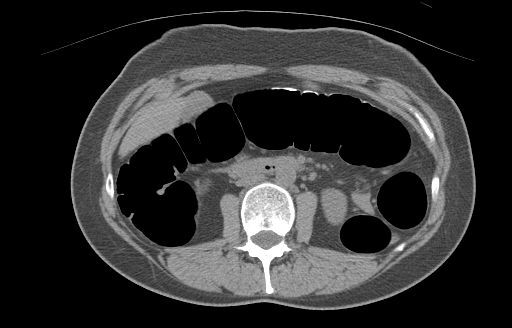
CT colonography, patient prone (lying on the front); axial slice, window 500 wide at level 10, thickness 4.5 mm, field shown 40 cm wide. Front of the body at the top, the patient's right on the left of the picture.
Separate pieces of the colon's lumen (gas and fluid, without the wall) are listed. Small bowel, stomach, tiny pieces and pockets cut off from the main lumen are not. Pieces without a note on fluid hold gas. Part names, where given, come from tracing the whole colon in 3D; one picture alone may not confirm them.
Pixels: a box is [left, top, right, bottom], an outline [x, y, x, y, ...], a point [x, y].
The slice lies about 9 cm above the top of the iliac crests. 6 separate pieces of colon lumen.
1. Hepatic flexure running into the ascending colon, on the patient's right: [118, 136, 195, 245]; 3.8 cm wide.
2. Transverse colon near the hepatic flexure, on the patient's right: outline [186, 126, 189, 126, 193, 129, 202, 151, 203, 160, 190, 160, 179, 142, 176, 132]; 1.4 cm wide.
3. Transverse colon, on the patient's right: [197, 105, 243, 160]; 3.2 cm wide.
4. Transverse colon, on the patient's left: [233, 88, 408, 165]; 4.5 cm wide.
5. Descending colon, on the patient's left: [341, 217, 388, 251]; 2.8 cm wide.
6. Transverse colon, on the patient's left: [378, 174, 425, 227]; 3.6 cm wide.
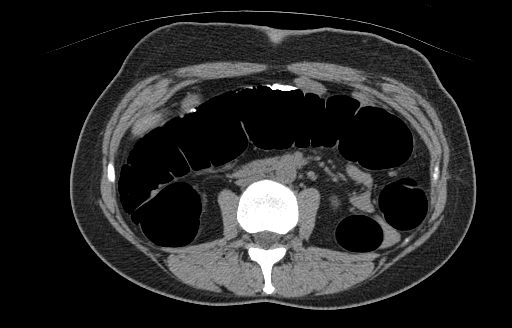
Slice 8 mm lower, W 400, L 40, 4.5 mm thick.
The open lumen of the colon shows in 5 places.
1. Transverse colon running into the hepatic flexure, on the patient's right: outline [158, 128, 166, 133, 188, 169, 182, 174, 175, 174, 168, 169, 166, 173, 171, 178, 157, 182, 156, 187, 151, 188, 146, 197, 128, 211, 122, 197, 129, 197, 131, 193, 120, 191, 122, 169, 133, 165, 128, 160, 135, 147]; 3.1 cm wide.
2. Ascending colon near the hepatic flexure, on the patient's right: [132, 184, 199, 245]; 4.0 cm wide.
3. Transverse colon, across the midline: outline [272, 85, 295, 87, 301, 92, 301, 106, 307, 95, 316, 96, 317, 104, 323, 102, 324, 112, 331, 98, 354, 100, 358, 104, 351, 114, 352, 120, 367, 107, 383, 110, 408, 130, 410, 151, 398, 164, 375, 168, 345, 156, 339, 137, 331, 143, 318, 144, 313, 144, 309, 137, 308, 144, 297, 145, 294, 136, 286, 147, 261, 147, 251, 139, 237, 111, 237, 122, 246, 140, 244, 148, 219, 164, 213, 163, 206, 152, 208, 165, 194, 168, 167, 125, 196, 113, 218, 97]; 4.6 cm wide; a little fluid, tagged (820 HU), up to 5 mm deep, fluid at [269, 85, 296, 91].
4. Descending colon, on the patient's left: [337, 216, 380, 250]; 2.7 cm wide.
5. Transverse colon, on the patient's left: [380, 185, 426, 228]; 3.0 cm wide.
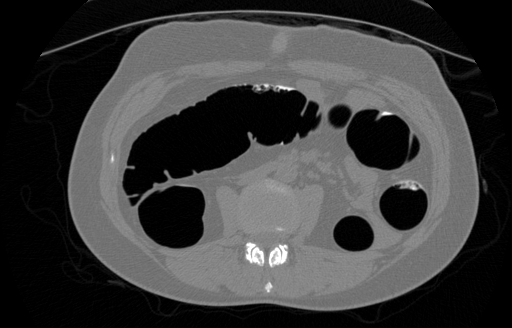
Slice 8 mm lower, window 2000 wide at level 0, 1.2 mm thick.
The open lumen of the colon shows in 7 places.
1. Transverse colon running into the hepatic flexure, on the patient's right: outline [265, 84, 292, 87, 303, 95, 301, 117, 309, 102, 317, 105, 316, 125, 303, 136, 297, 131, 290, 141, 272, 144, 257, 141, 248, 130, 248, 147, 228, 162, 198, 172, 192, 169, 191, 174, 180, 177, 172, 177, 165, 168, 162, 172, 166, 180, 154, 181, 131, 203, 130, 198, 140, 194, 127, 194, 124, 174, 126, 169, 135, 168, 128, 164, 128, 159, 142, 133, 220, 90, 251, 86, 254, 93, 261, 94]; 5.1 cm wide; under 5% fluid, contrast-tagged, about 320 HU, up to 7 mm deep, fluid at [262, 84, 294, 92].
2. Ascending colon near the hepatic flexure, on the patient's right: [139, 186, 204, 247]; 4.4 cm wide.
3. Transverse colon, on the patient's left: [330, 106, 349, 126]; 1.4 cm wide.
4. Descending colon, on the patient's left: [334, 216, 372, 250]; 2.7 cm wide.
5. Transverse colon, on the patient's left: [347, 110, 408, 169]; 3.7 cm wide; a little fluid, tagged (740 HU), up to 5 mm deep, fluid at [381, 111, 392, 116].
6. Transverse colon, on the patient's left: [380, 182, 426, 229]; 3.1 cm wide; fluid fills about 5%, tagged bright, near 270 HU, up to 7 mm deep, fluid at [405, 182, 421, 190].
7. Transverse colon, on the patient's left: [408, 137, 418, 159]; 0.6 cm wide.